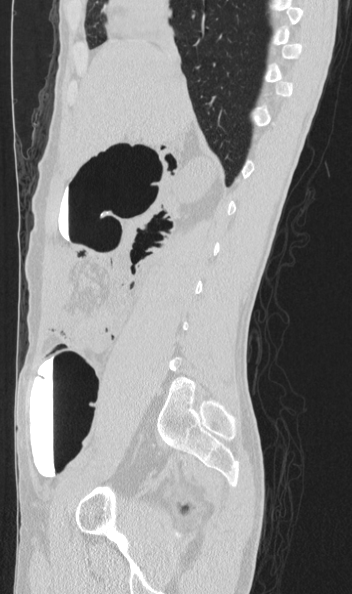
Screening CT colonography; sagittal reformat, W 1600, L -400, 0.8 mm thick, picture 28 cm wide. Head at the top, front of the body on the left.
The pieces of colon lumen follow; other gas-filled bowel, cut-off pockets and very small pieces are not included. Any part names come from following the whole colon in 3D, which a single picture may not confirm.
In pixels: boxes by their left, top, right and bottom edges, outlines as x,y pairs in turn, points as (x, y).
Patient prone (face down): fluid settles along the anterior wall.
The plane lies 4 cm right of the midline. 2 separate pieces of colon lumen.
| Part | Place | Width | Content |
| --- | --- | --- | --- |
| cecum near the ascending colon | (l=30, t=351, r=97, b=474) | 4.7 cm | 40% of it is fluid, tagged bright, near 1300 HU, up to 20 mm deep, fluid at (l=30, t=357, r=55, b=474) |
| transverse colon running into the hepatic flexure | (l=59, t=143, r=161, b=251) | 4.8 cm | 5% of it is fluid, tagged (1260 HU), up to 9 mm deep, fluid at (l=59, t=188, r=70, b=240) |